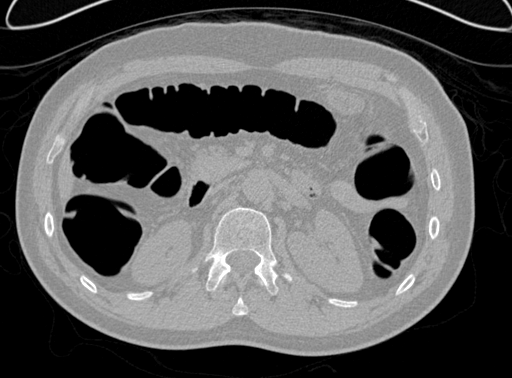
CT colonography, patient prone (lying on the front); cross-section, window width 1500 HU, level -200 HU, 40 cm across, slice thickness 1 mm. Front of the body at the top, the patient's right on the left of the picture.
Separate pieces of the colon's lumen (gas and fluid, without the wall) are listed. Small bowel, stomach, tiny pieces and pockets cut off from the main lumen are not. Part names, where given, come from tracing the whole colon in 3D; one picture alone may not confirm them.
In pixels: boxes by their left, top, right and bottom edges, outlines as x,y pairs in turn, points as (x, y).
Level: about 12 cm above the top of the iliac crests. The open lumen of the colon shows in 8 places.
1. Ascending colon near the hepatic flexure, on the patient's right: (l=63, t=195, r=141, b=275); 4.6 cm wide; gas-filled, no fluid.
2. Transverse colon, on the patient's right: outline (105,113,115,117,125,133,165,160,165,165,144,186,128,183,128,174,115,181,94,182,85,173,80,176,74,173,71,146,92,116); 4.5 cm wide; no fluid.
3. Transverse colon, across the midline: outline (181,84,191,84,208,95,213,86,234,86,239,92,245,86,256,86,262,97,270,89,281,91,294,97,295,112,301,101,323,107,335,127,327,142,319,146,281,138,267,129,239,128,217,136,211,130,208,135,193,137,186,128,176,132,129,123,115,103,122,94,145,88,151,101,153,88,162,88,166,94,169,86,177,92); 3.4 cm wide; filled with gas.
4. Transverse colon near the hepatic flexure, on the patient's right: (l=151, t=167, r=180, b=196); 1.7 cm wide; no fluid.
5. Transverse colon, on the patient's left: (l=355, t=146, r=411, b=199); 3.4 cm wide; gas-filled, no fluid.
6. Transverse colon, on the patient's left: (l=368, t=136, r=382, b=144); 0.5 cm wide; gas only.
7. Descending colon, on the patient's left: (l=369, t=209, r=415, b=268); 2.7 cm wide; filled with gas.
8. Descending colon, on the patient's left: (l=374, t=264, r=390, b=277); 0.7 cm wide; gas-filled, no fluid.